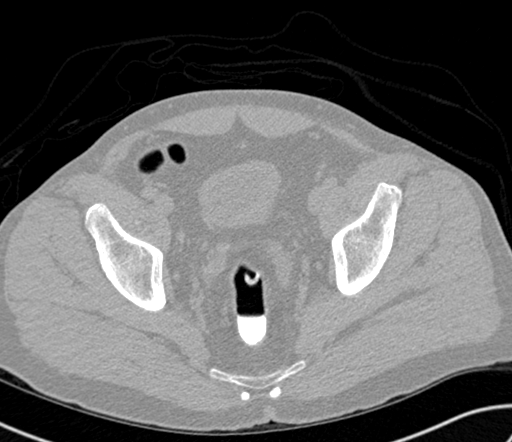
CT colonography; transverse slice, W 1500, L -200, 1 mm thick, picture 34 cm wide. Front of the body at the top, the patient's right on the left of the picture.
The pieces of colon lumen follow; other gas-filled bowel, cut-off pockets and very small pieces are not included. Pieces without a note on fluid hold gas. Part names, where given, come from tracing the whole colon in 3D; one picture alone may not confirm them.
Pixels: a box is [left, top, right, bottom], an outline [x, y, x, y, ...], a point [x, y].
The fluid lies against the posterior wall of the bowel, so the patient is supine.
Level: about 11 cm below the iliac crests. The open lumen of the colon shows in 3 places.
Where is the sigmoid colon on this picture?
On the patient's right, [141, 152, 161, 170], 0.9 cm wide; on the patient's right, [169, 145, 184, 161], 0.9 cm wide.
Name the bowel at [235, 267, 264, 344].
Rectum, 1.8 cm wide, about 45% fluid, contrast-tagged, about 1010 HU, up to 21 mm deep, fluid at [238, 313, 264, 344].